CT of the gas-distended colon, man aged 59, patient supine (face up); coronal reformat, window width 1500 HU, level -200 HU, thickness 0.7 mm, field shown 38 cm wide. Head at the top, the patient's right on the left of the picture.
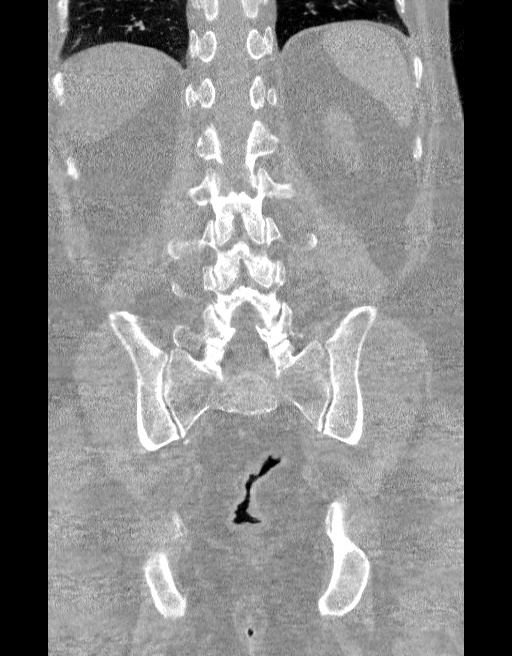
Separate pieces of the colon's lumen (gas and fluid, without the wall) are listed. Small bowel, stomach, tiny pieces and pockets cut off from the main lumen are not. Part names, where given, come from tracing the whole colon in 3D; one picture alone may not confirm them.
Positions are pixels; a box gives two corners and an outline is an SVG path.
2 separate pieces of colon lumen.
1. Loop of colon, near the midline: x1=235 y1=499 x2=253 y2=522; 0.7 cm wide; gas-filled, no fluid.
2. Loop of colon, near the midline: x1=259 y1=457 x2=278 y2=475; 0.6 cm wide; no fluid.